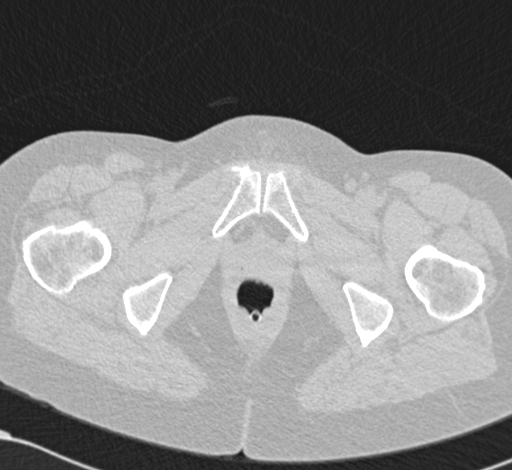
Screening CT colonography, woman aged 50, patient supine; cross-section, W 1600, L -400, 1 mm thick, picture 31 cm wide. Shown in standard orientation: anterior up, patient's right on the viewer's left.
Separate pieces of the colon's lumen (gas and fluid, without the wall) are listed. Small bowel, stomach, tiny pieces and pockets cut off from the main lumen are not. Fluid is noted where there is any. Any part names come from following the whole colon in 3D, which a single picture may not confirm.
Positions are pixels; a box gives two corners and an outline is an SVG path.
Level: about 18 cm below the iliac crests. One piece of colon lumen.
Rectum, near the midline, at x1=238 y1=282 x2=272 y2=312: 1.5 cm wide.